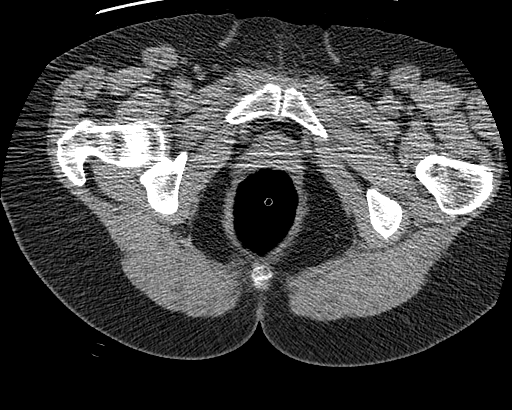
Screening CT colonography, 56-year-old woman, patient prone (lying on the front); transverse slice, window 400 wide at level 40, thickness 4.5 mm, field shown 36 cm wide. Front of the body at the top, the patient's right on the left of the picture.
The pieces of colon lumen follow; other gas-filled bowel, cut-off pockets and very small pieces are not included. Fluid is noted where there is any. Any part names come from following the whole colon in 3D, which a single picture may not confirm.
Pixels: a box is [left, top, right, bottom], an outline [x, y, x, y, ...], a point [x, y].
Level: about 17 cm below the top of the iliac crests. Colon lumen: one piece.
1. Rectum, near the midline: [236, 170, 295, 244]; 3.9 cm wide.
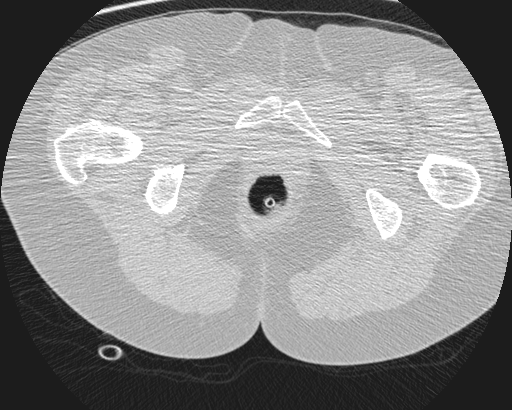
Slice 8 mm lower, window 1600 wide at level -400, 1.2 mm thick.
One piece of colon lumen.
1. Rectum, near the midline: outline [272, 176, 278, 176, 282, 180, 280, 184, 284, 187, 284, 198, 276, 201, 274, 199, 281, 198, 273, 197, 276, 195, 273, 193, 265, 195, 262, 199, 262, 203, 264, 205, 261, 205, 263, 210, 259, 211, 263, 213, 260, 213, 251, 206, 253, 204, 249, 199, 249, 194, 252, 193, 250, 190, 261, 177, 266, 178]; 1.3 cm wide.
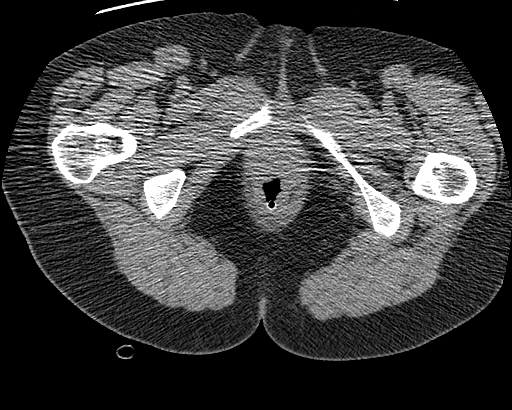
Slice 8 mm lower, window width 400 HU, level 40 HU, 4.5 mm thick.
Colon lumen: one piece.
1. Rectum: [265, 181, 278, 198]; 0.7 cm wide.